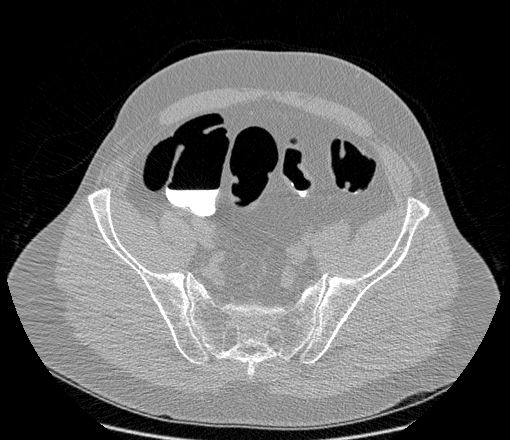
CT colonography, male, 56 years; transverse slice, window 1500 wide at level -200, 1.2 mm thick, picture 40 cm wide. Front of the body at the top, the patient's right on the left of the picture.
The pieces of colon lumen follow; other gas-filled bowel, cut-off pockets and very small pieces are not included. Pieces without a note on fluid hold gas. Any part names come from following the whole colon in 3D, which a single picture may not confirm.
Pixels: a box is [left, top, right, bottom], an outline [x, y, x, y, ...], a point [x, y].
Patient supine (lying on the back): fluid settles along the back wall.
Level: about 7 cm below the iliac crests. Colon lumen: 4 pieces.
1. Stretch from the ascending colon to the cecum, on the patient's right: outline [208, 114, 218, 114, 222, 122, 201, 132, 206, 135, 223, 128, 228, 143, 213, 212, 198, 215, 172, 203, 166, 191, 185, 149, 182, 143, 174, 149, 161, 187, 155, 190, 147, 187, 144, 169, 154, 146, 172, 138, 190, 120]; 3.6 cm wide; fluid fills about 20%, contrast-tagged, about 1670 HU, up to 23 mm deep, fluid at [166, 187, 217, 215].
2. Sigmoid colon near the rectum, near the midline: [230, 127, 277, 205]; 3.5 cm wide.
3. Sigmoid colon, on the patient's left: outline [287, 149, 298, 151, 300, 153, 300, 159, 299, 162, 296, 163, 296, 167, 302, 173, 304, 179, 309, 182, 309, 185, 307, 187, 307, 193, 304, 196, 301, 196, 296, 192, 296, 187, 293, 181, 284, 173, 284, 161]; 1.1 cm wide; about 10% fluid, tagged (860 HU), up to 7 mm deep, fluid at [296, 188, 307, 196].
4. Sigmoid colon near the descending colon, on the patient's left: outline [337, 139, 339, 140, 338, 157, 340, 160, 344, 158, 347, 152, 344, 143, 348, 142, 362, 156, 374, 162, 374, 170, 370, 180, 363, 188, 358, 187, 354, 191, 349, 190, 351, 183, 348, 180, 344, 181, 342, 187, 337, 184, 332, 165, 331, 150, 332, 143]; 2.3 cm wide.